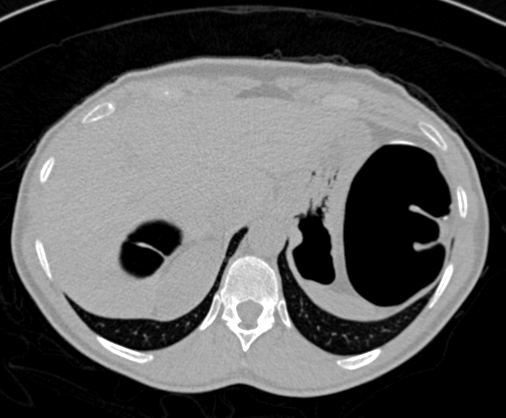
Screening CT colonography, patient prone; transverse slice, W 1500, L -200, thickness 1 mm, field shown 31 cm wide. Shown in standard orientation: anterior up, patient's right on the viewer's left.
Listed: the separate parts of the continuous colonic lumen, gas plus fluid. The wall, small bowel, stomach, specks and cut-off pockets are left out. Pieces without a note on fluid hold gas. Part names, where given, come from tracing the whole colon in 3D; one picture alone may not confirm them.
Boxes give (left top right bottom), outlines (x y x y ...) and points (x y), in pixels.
Height: about 18 cm above the top of the iliac crests. Colon lumen: 2 pieces.
1. Colon, on the patient's right: outline (156 222 177 230 179 243 168 254 165 254 147 242 134 241 136 246 149 249 162 258 160 264 151 273 135 274 123 265 121 258 123 244 139 228); 1.7 cm wide.
2. Colon, on the patient's left: (344 145 450 305); 4.4 cm wide; gas-filled; some tagged residue lies along the wall.
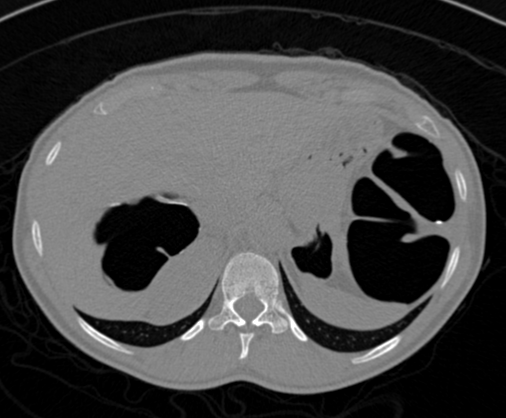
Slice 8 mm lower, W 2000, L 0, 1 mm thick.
The open lumen of the colon shows in 3 places.
1. Colon, on the patient's right: outline (145 198 186 207 198 223 197 233 172 255 157 245 155 250 167 259 143 288 124 289 103 269 108 243 97 241 97 226 112 208 137 205); 3.3 cm wide; gas-filled; some tagged residue lies along the wall.
2. Colon, on the patient's left: outline (363 178 409 214 414 230 404 233 400 242 412 243 429 236 447 241 440 274 410 302 373 297 354 276 348 249 350 225 356 220 395 221 354 211 354 187); 3.8 cm wide.
3. Colon, on the patient's left: outline (403 133 425 139 439 152 453 197 452 213 445 220 431 220 422 215 373 171 374 162 384 151 393 159 411 155 393 143 393 139); 3.0 cm wide.
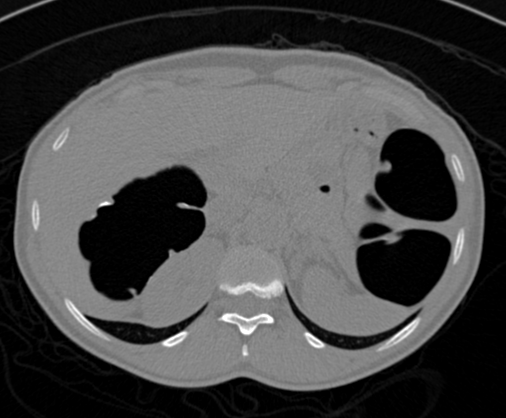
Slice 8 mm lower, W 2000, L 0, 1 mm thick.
The open lumen of the colon shows in 4 places.
1. Colon, on the patient's right: outline (173 168 191 171 204 188 201 206 184 201 175 203 180 209 200 211 203 229 185 248 169 248 167 257 138 293 130 286 126 289 131 297 109 297 92 281 91 261 84 256 79 243 81 227 98 215 99 208 113 205 113 197 127 185); 4.8 cm wide; gas, with bright residue at its wall.
2. Colon, on the patient's left: (357 230 449 305); 3.7 cm wide.
3. Colon, on the patient's left: (360 224 389 237); 0.8 cm wide.
4. Colon, on the patient's left: (375 129 456 220); 3.9 cm wide.